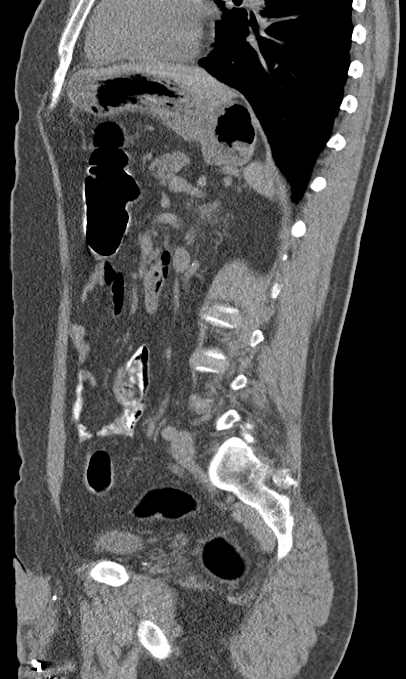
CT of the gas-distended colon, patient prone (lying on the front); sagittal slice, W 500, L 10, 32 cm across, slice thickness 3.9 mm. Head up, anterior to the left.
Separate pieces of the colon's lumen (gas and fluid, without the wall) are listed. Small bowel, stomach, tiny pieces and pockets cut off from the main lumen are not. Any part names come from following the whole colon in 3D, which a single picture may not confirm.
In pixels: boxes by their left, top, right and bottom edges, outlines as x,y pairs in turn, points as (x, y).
The plane lies 3 cm left of the midline. The open lumen of the colon shows in 5 places.
1. Transverse colon: (l=84, t=148, r=137, b=254); 3.1 cm wide; a little fluid, tagged bright, near 420 HU, up to 3 mm deep, fluid at (l=84, t=222, r=87, b=230).
2. Sigmoid colon: (l=88, t=452, r=109, b=485); 1.6 cm wide; filled with gas.
3. Transverse colon: (l=96, t=124, r=120, b=145); 1.7 cm wide; filled with gas.
4. Sigmoid colon: (l=138, t=491, r=190, b=515); 1.8 cm wide; gas only.
5. Rectum: (l=206, t=542, r=239, b=576); 2.0 cm wide; no fluid.